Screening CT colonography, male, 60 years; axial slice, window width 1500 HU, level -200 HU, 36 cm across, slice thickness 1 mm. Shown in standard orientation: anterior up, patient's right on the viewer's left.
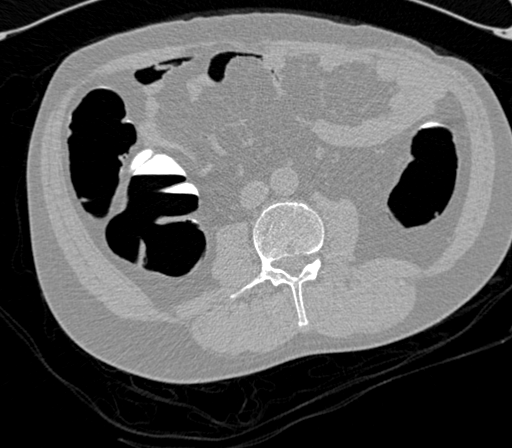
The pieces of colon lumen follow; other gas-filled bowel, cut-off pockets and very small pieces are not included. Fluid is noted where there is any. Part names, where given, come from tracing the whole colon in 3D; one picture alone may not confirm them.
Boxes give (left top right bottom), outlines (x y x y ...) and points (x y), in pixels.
Patient prone (face down): fluid settles along the anterior wall.
The slice lies about 3 cm above the top of the iliac crests. Colon lumen: 3 pieces.
1. Colon, on the patient's right: (68 89 135 216); 3.7 cm wide.
2. Colon, on the patient's right: outline (145 150 171 158 184 172 184 180 156 192 167 194 169 188 181 183 189 183 196 190 195 209 183 214 161 214 153 221 156 225 190 221 202 232 205 244 201 254 180 275 146 268 147 247 142 238 133 262 114 252 107 241 109 222 126 209 129 201 133 161); 3.7 cm wide; fluid fills about 15%, tagged (1020 HU), up to 19 mm deep, fluid at (133 150 184 176) and (167 183 196 195).
3. Colon, on the patient's left: (388 128 456 226); 3.7 cm wide; gas-filled; some tagged residue lies along the wall.